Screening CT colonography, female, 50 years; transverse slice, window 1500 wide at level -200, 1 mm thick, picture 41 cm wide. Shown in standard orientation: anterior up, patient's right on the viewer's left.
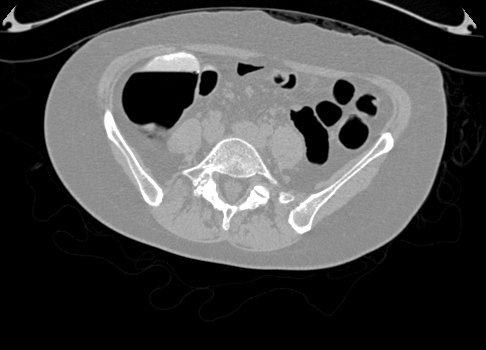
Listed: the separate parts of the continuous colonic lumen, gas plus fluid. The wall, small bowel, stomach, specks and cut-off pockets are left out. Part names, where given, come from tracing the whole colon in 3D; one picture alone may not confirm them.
Boxes give (left top right bottom), outlines (x y x y ...) and points (x y), in pixels.
Patient prone (lying on the front): fluid settles along the anterior wall.
Level: about 2 cm below the iliac crests. Colon lumen: 2 pieces.
| Part | Side | Place | Width | Content |
| --- | --- | --- | --- | --- |
| loop of colon | on the patient's right | (123 53 199 127) | 5.0 cm | about 25% fluid, tagged (290 HU), up to 19 mm deep, fluid at (138 53 199 75) |
| loop of colon | on the patient's left | (339 117 367 148) | 2.2 cm | gas-filled, no fluid |